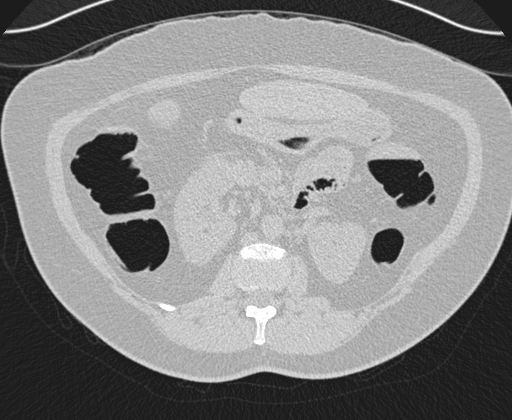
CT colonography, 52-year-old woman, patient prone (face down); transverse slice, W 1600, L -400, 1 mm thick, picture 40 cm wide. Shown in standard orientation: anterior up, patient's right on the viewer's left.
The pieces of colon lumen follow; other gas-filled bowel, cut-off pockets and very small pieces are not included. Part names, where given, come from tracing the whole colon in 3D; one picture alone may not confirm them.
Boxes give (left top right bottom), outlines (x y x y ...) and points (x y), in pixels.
Height: about 10 cm above the iliac crests. The open lumen of the colon shows in 4 places.
Transverse colon running into the hepatic flexure, on the patient's right, at outline (103 134 132 134 136 137 133 149 120 159 129 159 128 167 138 169 135 176 147 182 147 188 133 196 150 194 154 202 152 208 107 213 91 195 92 189 73 173 71 163 79 158 78 150): 3.5 cm wide, no fluid. Ascending colon near the hepatic flexure, on the patient's right, at (106 219 168 271): 3.6 cm wide, gas only. Transverse colon, on the patient's left, at (368 160 433 206): 2.6 cm wide, filled with gas. Descending colon near the left colic (splenic) flexure, on the patient's left, at (372 229 402 262): 2.2 cm wide, gas only.